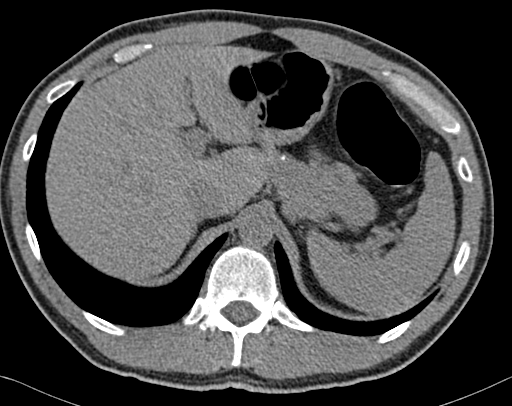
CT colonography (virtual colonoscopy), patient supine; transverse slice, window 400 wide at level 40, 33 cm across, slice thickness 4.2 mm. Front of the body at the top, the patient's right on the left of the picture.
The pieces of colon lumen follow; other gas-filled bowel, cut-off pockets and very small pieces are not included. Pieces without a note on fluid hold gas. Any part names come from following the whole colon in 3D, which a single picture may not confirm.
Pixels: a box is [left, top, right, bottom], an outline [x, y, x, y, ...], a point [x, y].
Level: about 15 cm above the top of the iliac crests. Colon lumen: 3 pieces.
Right colic (hepatic) flexure, near the midline, at [233, 71, 254, 96]: 1.2 cm wide. Transverse colon running into the right colic (hepatic) flexure, near the midline, at [252, 68, 275, 89]: 1.1 cm wide. Splenic flexure, on the patient's left, at [339, 83, 418, 182]: 3.7 cm wide.